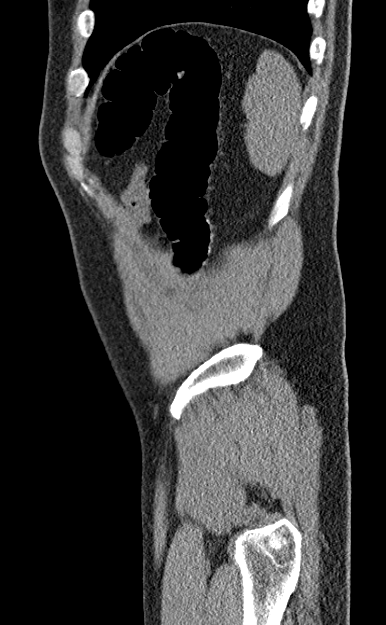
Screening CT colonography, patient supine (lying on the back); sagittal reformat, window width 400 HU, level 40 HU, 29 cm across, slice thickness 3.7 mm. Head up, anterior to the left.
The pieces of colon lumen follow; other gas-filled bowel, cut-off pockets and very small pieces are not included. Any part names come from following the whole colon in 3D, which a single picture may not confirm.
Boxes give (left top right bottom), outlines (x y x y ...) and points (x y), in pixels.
The plane lies 11 cm left of the midline. One piece of colon lumen.
Stretch from the descending colon to the transverse colon at outline (161 30 202 41 219 73 215 149 204 192 195 197 205 205 201 217 211 228 211 241 192 265 178 260 175 245 184 239 169 236 150 195 159 153 174 141 167 136 175 113 172 89 187 70 175 69 162 93 150 87 155 99 149 120 140 134 128 133 133 139 119 152 106 154 98 144 101 109 115 104 103 92 107 78 123 70 117 66 122 56 133 47 144 53 143 41): 3.7 cm wide, a trace of fluid.